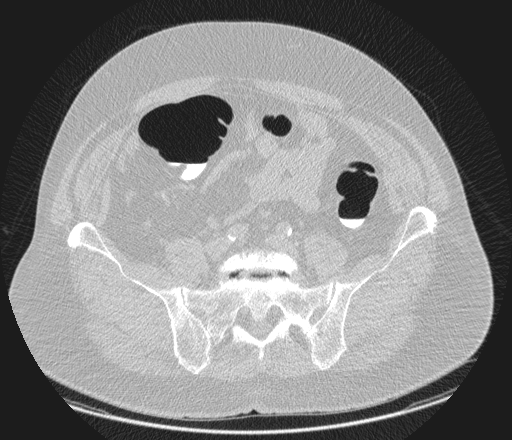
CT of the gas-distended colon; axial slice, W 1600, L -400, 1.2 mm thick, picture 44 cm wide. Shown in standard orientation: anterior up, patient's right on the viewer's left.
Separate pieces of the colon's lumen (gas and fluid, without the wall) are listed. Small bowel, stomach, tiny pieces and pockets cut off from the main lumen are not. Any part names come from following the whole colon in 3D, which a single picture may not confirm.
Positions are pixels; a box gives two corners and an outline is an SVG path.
Patient supine: fluid settles along the back wall.
Level: about 5 cm below the top of the iliac crests. 3 separate pieces of colon lumen.
Colonic loop, on the patient's right, at outline M204 95L226 103L231 118L226 123L216 117L225 127V134L217 136L221 141L219 146L206 157L202 170L195 177L185 179V167L171 165L157 147L144 141L139 125L144 116L156 108Z: 5.3 cm wide, about 5% fluid, tagged (1000 HU), up to 15 mm deep, fluid at x1=179 y1=162 x2=205 y2=179. Colonic loop, near the midline, at x1=263 y1=115 x2=290 y2=135: 1.5 cm wide, gas-filled, no fluid. Colonic loop, on the patient's left, at x1=337 y1=162 x2=377 y2=227: 2.6 cm wide, 10% of it is fluid, tagged bright, near 890 HU, up to 9 mm deep, fluid at x1=340 y1=217 x2=363 y2=227.
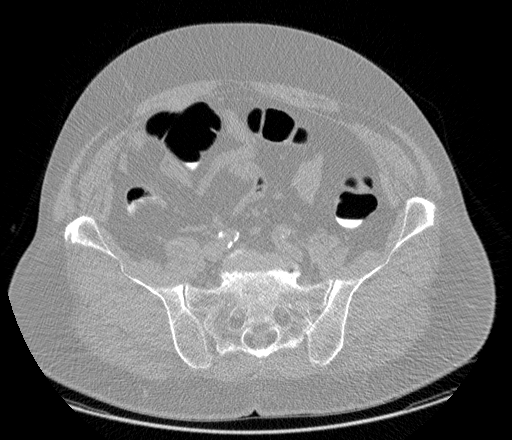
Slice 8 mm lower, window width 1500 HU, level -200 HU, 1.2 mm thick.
5 separate pieces of colon lumen.
Colonic loop, on the patient's right, at outline M198 103L206 104L215 114L219 119V127H209L215 137L205 149L198 150V164L190 168L165 141L168 130L166 129L160 138L147 130V123L158 113L181 115Z: 3.4 cm wide, under 5% fluid, tagged bright, near 610 HU, up to 7 mm deep, fluid at x1=186 y1=161 x2=198 y2=168. Colonic loop, near the midline, at x1=248 y1=109 x2=260 y2=131: 1.0 cm wide, filled with gas. Colonic loop, near the midline, at x1=263 y1=109 x2=293 y2=141: 2.3 cm wide, gas-filled, no fluid. Colonic loop, on the patient's left, at x1=294 y1=129 x2=305 y2=141: 0.7 cm wide, no fluid. Colonic loop, on the patient's left, at x1=337 y1=192 x2=376 y2=227: 2.4 cm wide, about 20% fluid, contrast-tagged, about 910 HU, up to 11 mm deep, fluid at x1=337 y1=215 x2=361 y2=227.
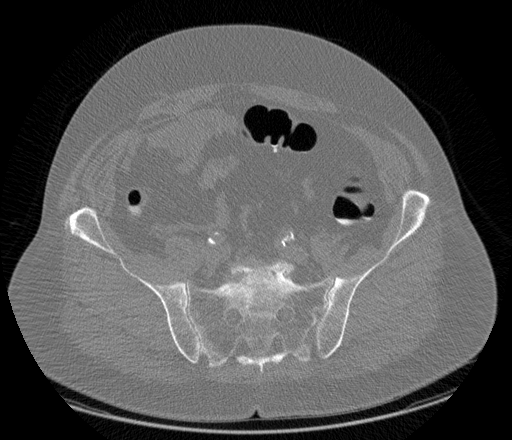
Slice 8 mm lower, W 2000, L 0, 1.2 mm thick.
The open lumen of the colon shows in 2 places.
Colonic loop, near the midline, at outline M257 105L266 108L268 112L271 110L285 112L290 120V134L298 125H308L315 134L314 143L309 149L299 150L293 149L288 144L283 145L284 134L278 137L276 143L271 142L272 136L269 134L263 137V141L255 140L246 126L244 118L248 110Z: 2.3 cm wide, filled with gas. Colonic loop, on the patient's left, at x1=333 y1=197 x2=361 y2=224: 1.9 cm wide, 25% of it is fluid, contrast-tagged, about 520 HU, up to 8 mm deep, fluid at x1=336 y1=216 x2=355 y2=224.